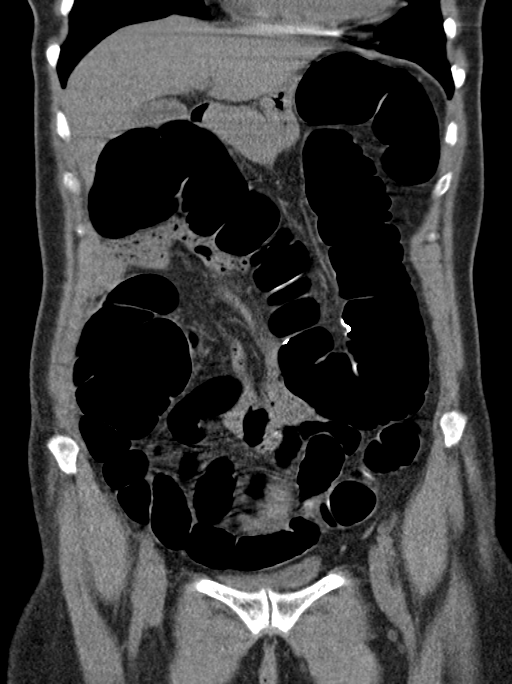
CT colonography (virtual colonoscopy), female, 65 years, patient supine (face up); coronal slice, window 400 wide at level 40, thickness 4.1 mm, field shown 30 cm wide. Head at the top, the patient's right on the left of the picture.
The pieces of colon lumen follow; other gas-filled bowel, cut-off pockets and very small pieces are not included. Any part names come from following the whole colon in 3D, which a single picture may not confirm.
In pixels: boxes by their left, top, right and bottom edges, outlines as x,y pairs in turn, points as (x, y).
Colon lumen: 10 pieces.
Cecum, on the patient's right, at (l=76, t=310, r=189, b=437): 4.8 cm wide, filled with gas. Transverse colon running into the hepatic flexure, on the patient's right, at (l=90, t=123, r=246, b=235): 4.7 cm wide, filled with gas. Cecum, on the patient's right, at (l=110, t=276, r=175, b=312): 1.9 cm wide, gas-filled, no fluid. Transverse colon, near the midline, at outline (255,197,270,203,277,217,275,227,249,252,230,252,220,245,217,236,228,226,245,203): 2.2 cm wide, no fluid. Transverse colon, near the midline, at (l=255, t=233, r=306, b=288): 2.6 cm wide, a little fluid, fluid at (l=279, t=274, r=297, b=286). Transverse colon, near the midline, at (l=272, t=281, r=316, b=333): 2.0 cm wide, a trace of fluid. Transverse colon, on the patient's left, at outline (319,131,345,135,370,162,370,178,383,187,376,197,388,198,390,216,381,224,397,233,399,264,425,347,426,381,417,409,385,422,375,418,367,428,323,413,294,392,281,361,283,345,320,329,330,347,310,365,342,355,350,376,361,380,361,362,350,344,358,340,349,335,353,326,344,313,348,303,382,295,343,294,331,257,342,243,322,237,320,214,307,193,305,150): 3.9 cm wide, gas, with bright residue at its wall. Descending colon running into the splenic flexure, on the patient's left, at outline (336,55,357,56,387,70,403,72,421,91,436,128,435,163,422,181,405,181,387,166,392,145,379,136,375,122,392,89,382,91,373,111,363,121,312,121,301,114,297,103,301,82,322,60): 4.0 cm wide, filled with gas. Sigmoid colon, on the patient's left, at (l=331, t=483, r=374, b=523): 2.1 cm wide, gas only. Sigmoid colon near the descending colon, on the patient's left, at (l=368, t=426, r=417, b=469): 1.8 cm wide, gas-filled, no fluid.